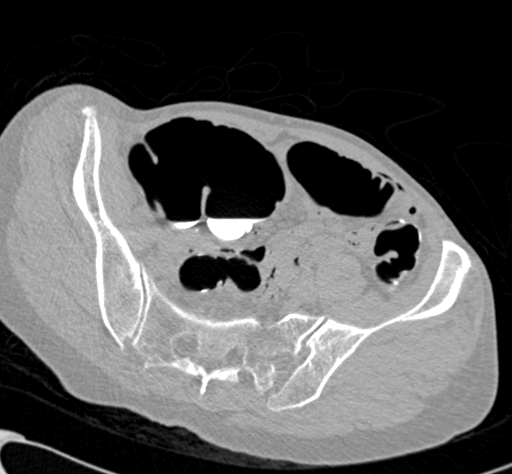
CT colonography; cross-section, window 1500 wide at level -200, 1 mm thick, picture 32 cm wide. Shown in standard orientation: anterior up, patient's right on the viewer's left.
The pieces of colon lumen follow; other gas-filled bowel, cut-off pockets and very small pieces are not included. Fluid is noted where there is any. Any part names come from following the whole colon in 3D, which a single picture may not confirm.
Boxes give (left top right bottom), outlines (x y x y ...) and points (x y), in pixels.
Patient supine (lying on the back): fluid settles along the posterior wall.
Level: about 8 cm below the top of the iliac crests. Colon lumen: 4 pieces.
1. Cecum near the ascending colon, on the patient's right: (129 118 284 239); 4.4 cm wide; 10% of it is fluid, tagged bright, near 1190 HU, up to 15 mm deep, fluid at (208 216 263 239) and (171 219 197 227).
2. Sigmoid colon, near the midline: (180 256 259 289); 2.0 cm wide.
3. Transverse colon, on the patient's left: outline (303 142 325 147 339 157 358 163 370 172 371 180 380 180 379 190 388 183 392 192 380 211 373 215 346 214 318 203 288 165 288 152); 3.3 cm wide.
4. Sigmoid colon, on the patient's left: outline (407 225 411 225 417 233 418 244 412 254 413 265 411 268 400 270 397 276 388 277 387 281 379 275 377 267 382 262 390 264 391 259 399 257 399 253 390 248 377 255 375 253 377 238 384 231 398 230); 1.6 cm wide.
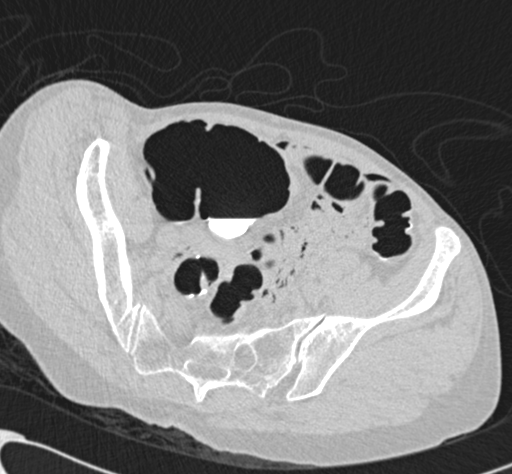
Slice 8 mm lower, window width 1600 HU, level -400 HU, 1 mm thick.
Colon lumen: 6 pieces.
1. Cecum near the ascending colon, on the patient's right: (144 120 288 238); 5.1 cm wide; 5% of it is fluid, tagged bright, near 1020 HU, up to 14 mm deep, fluid at (207 216 256 238).
2. Sigmoid colon, on the patient's right: (175 258 217 293); 1.5 cm wide; gas-filled; some tagged residue lies along the wall.
3. Sigmoid colon, near the midline: outline (247 265 257 269 261 276 261 283 250 291 251 298 243 298 238 302 238 306 229 317 230 319 226 320 225 317 212 310 211 304 219 286 224 282 229 284 232 281 237 267); 1.6 cm wide.
4. Transverse colon, on the patient's left: outline (311 158 320 158 323 160 329 160 331 162 318 183 315 182 308 172 306 166 307 161); 1.2 cm wide.
5. Transverse colon, on the patient's left: (325 164 362 198); 1.7 cm wide.
6. Sigmoid colon, on the patient's left: (373 186 410 256); 1.8 cm wide.
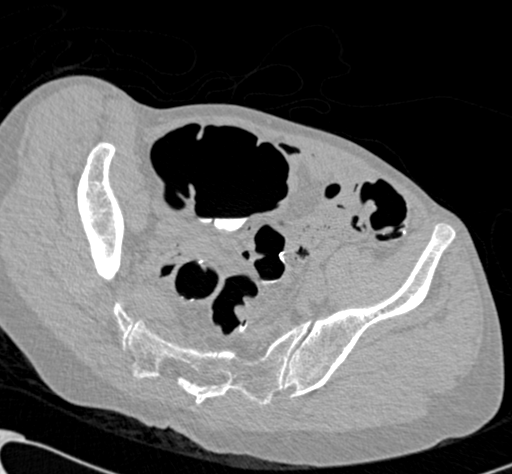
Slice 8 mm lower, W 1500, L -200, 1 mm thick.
5 separate pieces of colon lumen.
1. Cecum, on the patient's right: (151 124 288 230); 4.9 cm wide; 5% of it is fluid, tagged (930 HU), up to 9 mm deep, fluid at (199 216 247 230).
2. Sigmoid colon, on the patient's right: (176 262 217 298); 1.9 cm wide.
3. Sigmoid colon, near the midline: outline (236 276 246 277 252 282 256 288 256 293 254 295 244 294 241 297 242 303 237 303 233 306 232 311 239 323 228 333 225 333 222 326 213 319 213 304 224 288 226 280); 1.4 cm wide.
4. Sigmoid colon, near the midline: (255 225 283 279); 1.6 cm wide; gas-filled; some tagged residue lies along the wall.
5. Sigmoid colon, on the patient's left: outline (378 180 387 183 402 198 405 206 405 215 396 230 400 234 386 239 379 239 377 236 389 237 394 232 395 226 385 225 375 229 370 218 378 209 376 202 372 198 364 201 361 198 363 185 365 183 372 185); 1.7 cm wide.